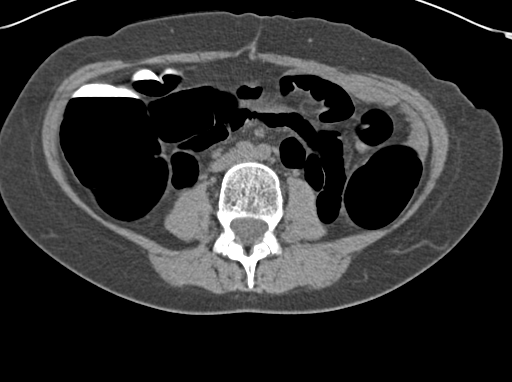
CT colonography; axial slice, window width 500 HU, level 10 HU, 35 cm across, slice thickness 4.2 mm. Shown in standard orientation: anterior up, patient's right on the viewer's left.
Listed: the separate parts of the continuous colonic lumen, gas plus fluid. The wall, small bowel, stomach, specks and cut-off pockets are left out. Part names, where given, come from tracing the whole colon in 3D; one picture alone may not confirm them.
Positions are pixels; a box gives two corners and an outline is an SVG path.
Position: prone (face down), as the fluid layers on the anterior side.
Height: about 2 cm above the top of the iliac crests. Colon lumen: 4 pieces.
| Part | Side | Place | Width | Content |
| --- | --- | --- | --- | --- |
| stretch from the ascending colon to the cecum | on the patient's right | x1=61 y1=85 x2=166 y2=218 | 6.0 cm | fluid fills about 5%, contrast-tagged, about 530 HU, up to 10 mm deep, fluid at x1=72 y1=85 x2=137 y2=99 |
| transverse colon | on the patient's right | x1=134 y1=70 x2=175 y2=94 | 1.5 cm | fluid fills about 30%, contrast-tagged, about 780 HU, up to 9 mm deep, fluid at x1=134 y1=70 x2=160 y2=82 |
| transverse colon | on the patient's right | x1=151 y1=88 x2=232 y2=140 | 3.0 cm | filled with gas |
| descending colon | on the patient's left | x1=346 y1=148 x2=420 y2=227 | 3.9 cm | no fluid |